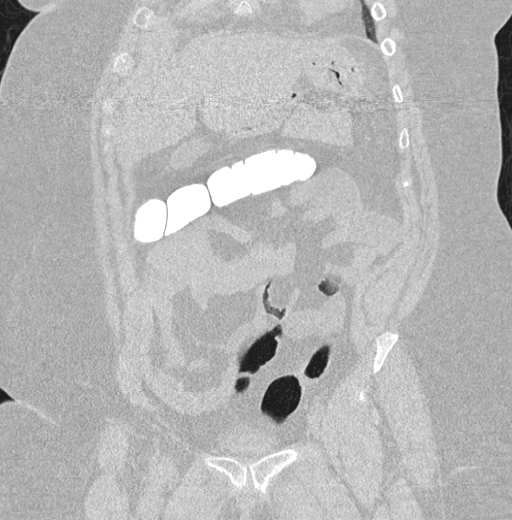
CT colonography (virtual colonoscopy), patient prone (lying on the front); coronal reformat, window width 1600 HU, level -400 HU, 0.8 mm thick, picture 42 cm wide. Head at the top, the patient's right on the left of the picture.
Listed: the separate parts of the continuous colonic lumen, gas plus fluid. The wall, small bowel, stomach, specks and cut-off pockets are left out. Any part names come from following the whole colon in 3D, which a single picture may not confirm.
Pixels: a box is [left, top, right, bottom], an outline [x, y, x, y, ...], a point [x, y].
The open lumen of the colon shows in 5 places.
| Part | Side | Place | Width | Content |
| --- | --- | --- | --- | --- |
| colonic loop | across the midline | outline [280, 149, 309, 156, 315, 166, 311, 175, 221, 206, 211, 203, 203, 213, 158, 239, 144, 242, 135, 237, 137, 211, 148, 201, 166, 202, 180, 188, 205, 186, 222, 168] | 3.1 cm | filled with fluid, tagged bright, near 950 HU |
| colonic loop | near the midline | [236, 379, 247, 390] | 0.6 cm | filled with gas |
| colonic loop | near the midline | outline [276, 327, 276, 330, 280, 331, 273, 337, 276, 342, 273, 355, 264, 363, 260, 365, 259, 364, 254, 372, 249, 370, 241, 371, 241, 365, 243, 364, 241, 362, 251, 346, 267, 333, 273, 333, 273, 330] | 1.8 cm | gas-filled, no fluid |
| colonic loop | near the midline | [262, 376, 300, 420] | 2.8 cm | filled with gas |
| colonic loop | on the patient's left | outline [324, 347, 327, 347, 325, 366, 317, 376, 315, 375, 311, 377, 306, 373, 306, 368, 317, 351, 319, 351, 320, 349, 322, 350] | 1.2 cm | gas only |